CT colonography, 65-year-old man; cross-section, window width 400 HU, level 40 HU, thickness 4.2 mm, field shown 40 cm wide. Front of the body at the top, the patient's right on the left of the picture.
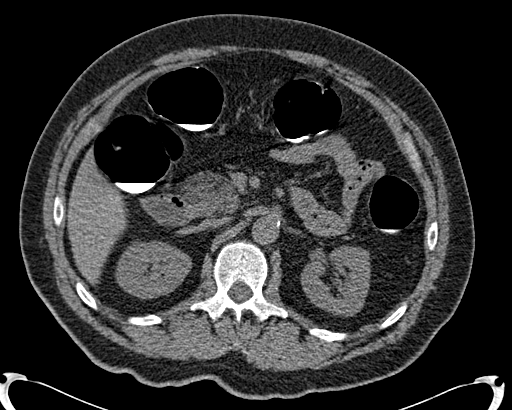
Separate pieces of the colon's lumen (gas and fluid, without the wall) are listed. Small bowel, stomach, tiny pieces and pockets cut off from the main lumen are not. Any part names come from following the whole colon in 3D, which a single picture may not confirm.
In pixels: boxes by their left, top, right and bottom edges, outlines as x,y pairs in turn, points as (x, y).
Position: supine (face up), as the fluid layers on the posterior side.
Height: about 10 cm above the iliac crests. 6 separate pieces of colon lumen.
1. Ascending colon, on the patient's right: outline (126,117,138,117,145,122,167,161,166,168,153,181,153,185,139,192,118,186,96,155,96,144,101,135,104,135,113,157,123,151,124,143,116,141,110,127); 3.5 cm wide; fluid fills about 10%, tagged bright, near 1050 HU, up to 9 mm deep, fluid at (l=116, t=181, r=153, b=192).
2. Transverse colon near the right colic (hepatic) flexure, on the patient's right: (l=150, t=69, r=221, b=129); 4.4 cm wide; 5% of it is fluid, tagged (1210 HU), up to 5 mm deep, fluid at (l=180, t=123, r=210, b=129).
3. Right colic (hepatic) flexure running into the ascending colon, on the patient's right: outline (162,126,171,132,178,139,180,143,180,150,177,155,173,155,169,150,167,143,160,130); 1.0 cm wide; gas-filled, no fluid.
4. Transverse colon, on the patient's left: outline (311,84,318,87,320,100,324,103,327,98,326,93,328,91,333,93,339,104,338,116,330,126,323,129,317,131,304,129,302,134,296,137,284,135,276,124,276,113,283,113); 2.8 cm wide; gas, with bright residue at its wall.
5. Transverse colon, on the patient's left: outline (299,81,304,81,304,84,297,90,289,93,277,105,277,96,287,86); 0.7 cm wide; filled with gas.
6. Descending colon, on the patient's left: (l=371, t=178, r=417, b=227); 3.5 cm wide; gas only.
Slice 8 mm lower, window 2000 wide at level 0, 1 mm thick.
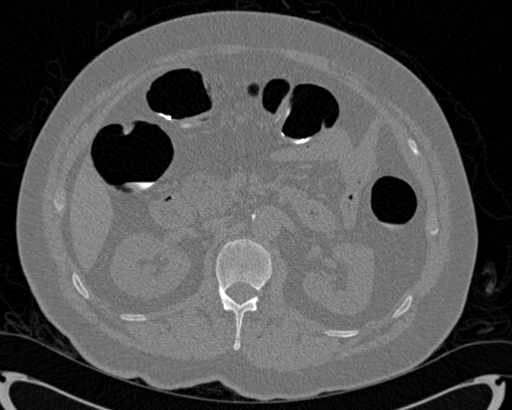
The open lumen of the colon shows in 5 places.
1. Ascending colon, on the patient's right: (l=91, t=121, r=172, b=188); 4.2 cm wide; about 5% fluid, tagged bright, near 820 HU, up to 6 mm deep, fluid at (l=130, t=181, r=154, b=188).
2. Transverse colon near the right colic (hepatic) flexure, on the patient's right: (l=147, t=69, r=210, b=121); 3.8 cm wide; about 5% fluid, tagged (1030 HU), up to 6 mm deep, fluid at (l=157, t=112, r=172, b=119) and (l=181, t=117, r=188, b=121).
3. Transverse colon, on the patient's left: (l=263, t=79, r=288, b=112); 1.6 cm wide; filled with gas.
4. Transverse colon, on the patient's left: (l=282, t=84, r=338, b=137); 3.0 cm wide; gas, with bright residue at its wall.
5. Descending colon, on the patient's left: (l=371, t=176, r=416, b=223); 3.4 cm wide; gas only.
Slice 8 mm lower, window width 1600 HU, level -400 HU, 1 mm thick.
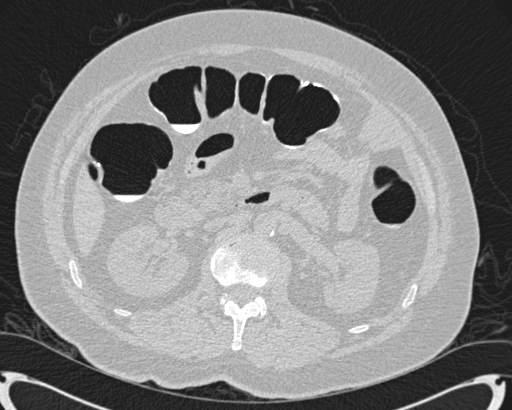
The open lumen of the colon shows in 7 places.
1. Ascending colon, on the patient's right: (l=89, t=165, r=96, b=179); 0.6 cm wide; gas-filled, no fluid.
2. Ascending colon, on the patient's right: (l=91, t=124, r=171, b=201); 4.6 cm wide; 5% of it is fluid, tagged (880 HU), up to 6 mm deep, fluid at (l=114, t=194, r=142, b=201).
3. Transverse colon, on the patient's right: (l=149, t=67, r=200, b=132); 3.1 cm wide; about 10% fluid, tagged bright, near 1330 HU, up to 8 mm deep, fluid at (l=172, t=123, r=198, b=132).
4. Transverse colon, near the midline: (l=205, t=67, r=235, b=116); 2.1 cm wide; gas only.
5. Transverse colon, near the midline: (l=239, t=73, r=264, b=113); 1.9 cm wide; no fluid.
6. Transverse colon, on the patient's left: (l=264, t=75, r=338, b=144); 3.6 cm wide; gas, with bright residue at its wall.
7. Descending colon, on the patient's left: (l=372, t=167, r=414, b=222); 2.7 cm wide; gas-filled, no fluid.